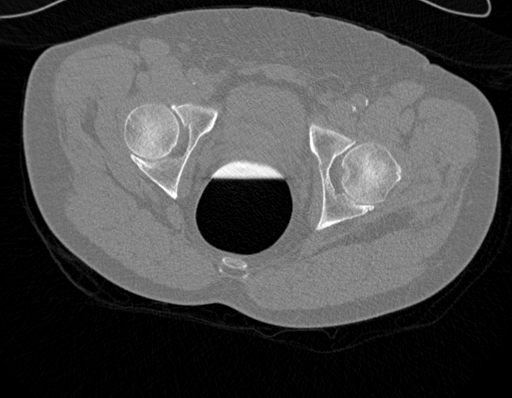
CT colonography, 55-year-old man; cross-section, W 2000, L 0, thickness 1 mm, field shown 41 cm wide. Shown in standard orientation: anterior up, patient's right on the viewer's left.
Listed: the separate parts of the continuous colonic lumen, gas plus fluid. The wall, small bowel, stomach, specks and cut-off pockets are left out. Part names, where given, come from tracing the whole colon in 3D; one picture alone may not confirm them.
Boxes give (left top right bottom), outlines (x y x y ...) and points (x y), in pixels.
Position: prone (face down), as the fluid layers on the anterior side.
Height: about 14 cm below the iliac crests. Colon lumen: one piece.
1. Rectum, near the midline: (196 160 291 253); 7.0 cm wide; fluid fills about 15%, contrast-tagged, about 850 HU, up to 17 mm deep, fluid at (213 160 282 180).